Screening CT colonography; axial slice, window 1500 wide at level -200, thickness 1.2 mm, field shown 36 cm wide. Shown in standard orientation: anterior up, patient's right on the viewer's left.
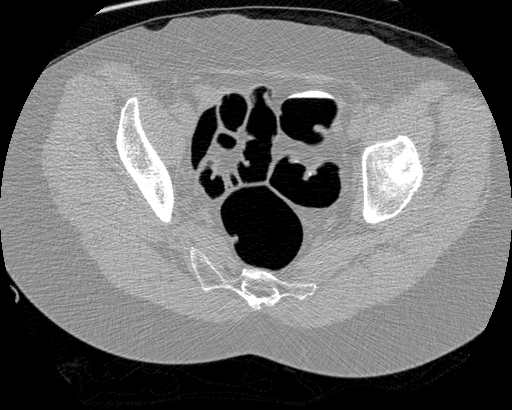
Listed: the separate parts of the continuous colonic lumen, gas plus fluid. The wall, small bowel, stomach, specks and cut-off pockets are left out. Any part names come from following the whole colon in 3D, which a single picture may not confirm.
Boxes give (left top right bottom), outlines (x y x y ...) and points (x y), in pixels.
Position: prone (face down), as the fluid layers on the anterior side.
Height: about 11 cm below the top of the iliac crests. The open lumen of the colon shows in 3 places.
Rectosigmoid region, near the midline, at (221 186 302 269): 4.4 cm wide, gas-filled, no fluid. Sigmoid colon, on the patient's left, at (270 157 339 207): 2.2 cm wide, gas only. Sigmoid colon, on the patient's left, at (280 91 335 143): 2.6 cm wide, 15% of it is fluid, contrast-tagged, about 900 HU, up to 7 mm deep, fluid at (288 91 332 100).